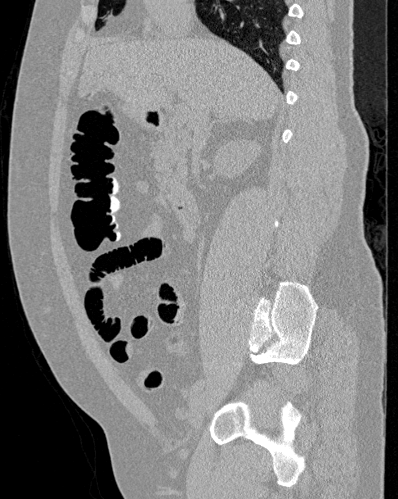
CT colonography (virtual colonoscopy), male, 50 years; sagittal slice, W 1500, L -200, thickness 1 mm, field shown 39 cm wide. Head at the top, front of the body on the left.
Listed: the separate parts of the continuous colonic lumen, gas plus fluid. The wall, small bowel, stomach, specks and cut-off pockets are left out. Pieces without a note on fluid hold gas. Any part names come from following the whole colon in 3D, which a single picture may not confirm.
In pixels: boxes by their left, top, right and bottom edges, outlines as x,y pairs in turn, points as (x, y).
Position: supine (lying on the back), as the fluid layers on the back side.
The plane lies 5 cm right of the midline. One piece of colon lumen.
1. Transverse colon running into the right colic (hepatic) flexure: (l=71, t=111, r=119, b=250); 3.5 cm wide; 5% of it is fluid, contrast-tagged, about 570 HU, fluid at (l=106, t=178, r=119, b=216) and (l=113, t=231, r=119, b=240).